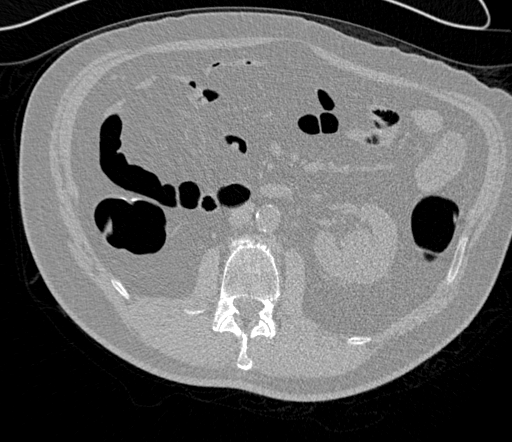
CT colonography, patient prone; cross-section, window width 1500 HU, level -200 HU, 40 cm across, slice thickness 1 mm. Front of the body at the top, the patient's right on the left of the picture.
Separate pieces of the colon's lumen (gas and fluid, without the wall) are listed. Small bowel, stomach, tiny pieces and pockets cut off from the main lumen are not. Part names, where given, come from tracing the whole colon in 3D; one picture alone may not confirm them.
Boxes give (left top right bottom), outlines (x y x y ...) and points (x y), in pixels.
Height: about 9 cm above the iliac crests. Colon lumen: 2 pieces.
| Part | Side | Place | Width | Content |
| --- | --- | --- | --- | --- |
| ascending colon | on the patient's right | (95 199 165 253) | 3.8 cm | gas, with bright residue at its wall |
| descending colon | on the patient's left | (412 196 457 251) | 3.2 cm | no fluid |